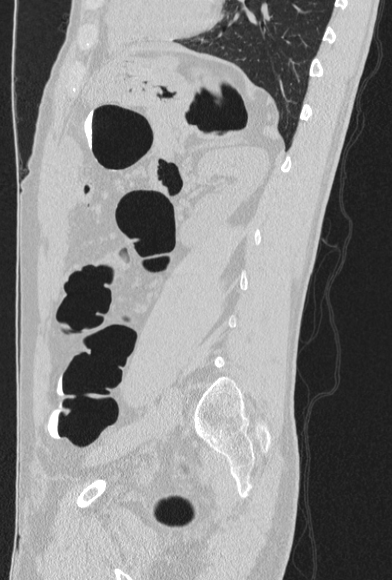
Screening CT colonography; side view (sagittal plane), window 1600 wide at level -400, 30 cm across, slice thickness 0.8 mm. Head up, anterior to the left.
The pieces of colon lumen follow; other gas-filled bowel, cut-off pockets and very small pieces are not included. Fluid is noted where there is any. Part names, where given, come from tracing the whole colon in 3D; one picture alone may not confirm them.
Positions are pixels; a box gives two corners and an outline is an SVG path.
Position: prone (face down), as the fluid layers on the anterior side.
The plane lies 4 cm left of the midline. 6 separate pieces of colon lumen.
1. Sigmoid colon: outline M112 325L124 326L136 334L124 365L117 366L121 370L120 380L114 387L104 388L108 393L83 395L113 399L117 406L115 420L84 446L65 435L52 436L48 424L57 403L77 396L58 393L59 377L75 356L91 353L84 342L86 337Z; 3.4 cm wide; 5% of it is fluid, contrast-tagged, about 720 HU, up to 11 mm deep, fluid at x1=57 y1=376 x2=64 y2=394 and x1=48 y1=402 x2=62 y2=437.
2. Sigmoid colon: x1=57 y1=265 x2=112 y2=331; 2.9 cm wide.
3. Transverse colon: x1=85 y1=105 x2=152 y2=168; 4.4 cm wide; about 5% fluid, tagged bright, near 1440 HU, up to 8 mm deep, fluid at x1=85 y1=110 x2=94 y2=145.
4. Sigmoid colon: x1=116 y1=190 x2=174 y2=256; 3.7 cm wide.
5. Sigmoid colon: x1=143 y1=256 x2=168 y2=271; 1.0 cm wide.
6. Rectum: x1=155 y1=498 x2=192 y2=524; 1.9 cm wide.